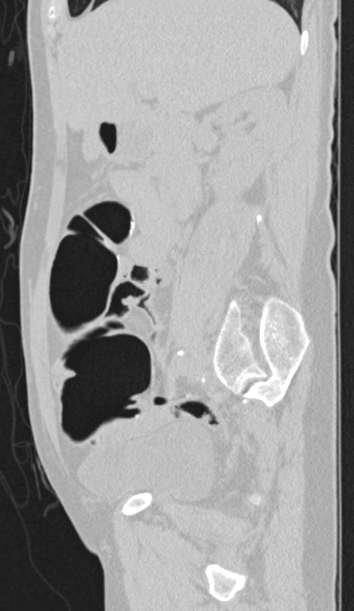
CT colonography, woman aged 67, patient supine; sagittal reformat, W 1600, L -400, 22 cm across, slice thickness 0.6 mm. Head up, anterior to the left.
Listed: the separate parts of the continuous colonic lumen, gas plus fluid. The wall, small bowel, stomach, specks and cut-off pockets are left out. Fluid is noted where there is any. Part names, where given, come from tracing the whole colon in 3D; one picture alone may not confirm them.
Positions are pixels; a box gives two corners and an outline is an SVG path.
The plane lies 5 cm right of the midline. The open lumen of the colon shows in 3 places.
1. Transverse colon: x1=50 y1=215 x2=116 y2=329; 3.8 cm wide.
2. Cecum: x1=62 y1=329 x2=154 y2=440; 4.2 cm wide; a trace of fluid.
3. Transverse colon near the right colic (hepatic) flexure: outline M102 202H116L128 211L130 217L129 228L126 236L118 243L105 234L85 214V211Z; 2.0 cm wide.